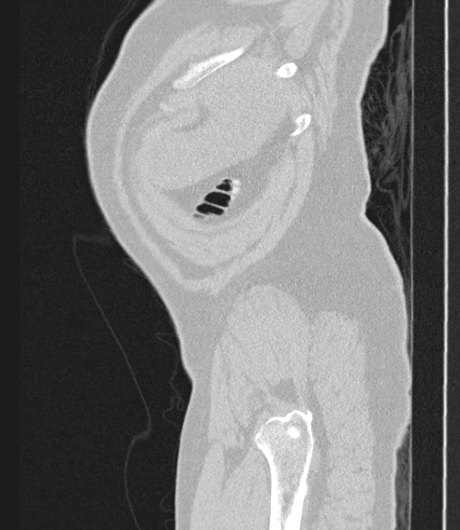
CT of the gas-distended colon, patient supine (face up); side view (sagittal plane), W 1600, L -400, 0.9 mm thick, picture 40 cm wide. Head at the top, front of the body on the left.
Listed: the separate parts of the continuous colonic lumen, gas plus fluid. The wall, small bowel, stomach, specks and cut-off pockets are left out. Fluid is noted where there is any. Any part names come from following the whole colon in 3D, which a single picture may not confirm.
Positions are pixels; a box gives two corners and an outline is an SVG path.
The plane lies 14 cm right of the midline. 3 separate pieces of colon lumen.
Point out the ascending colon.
x1=197 y1=204 x2=222 y2=213, 0.7 cm wide; outline M213 192L224 194L227 196H233V198H229L226 201L225 206L205 199L209 194Z, 1.0 cm wide, a trace of fluid; x1=217 y1=180 x2=238 y2=191, 0.7 cm wide, 50% of it is fluid, contrast-tagged, about 230 HU, up to 9 mm deep, fluid at x1=229 y1=181 x2=238 y2=191.